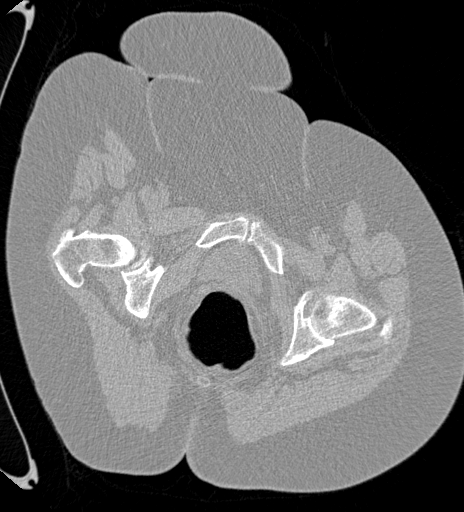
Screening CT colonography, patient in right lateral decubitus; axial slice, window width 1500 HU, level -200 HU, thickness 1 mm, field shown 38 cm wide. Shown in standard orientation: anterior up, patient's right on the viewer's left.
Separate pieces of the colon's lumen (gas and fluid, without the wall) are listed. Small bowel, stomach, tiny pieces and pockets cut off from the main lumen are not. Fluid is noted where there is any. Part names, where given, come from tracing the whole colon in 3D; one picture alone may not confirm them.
Pixels: a box is [left, top, right, bottom], an outline [x, y, x, y, ...], a point [x, y].
Level: about 15 cm below the iliac crests. One piece of colon lumen.
1. Rectum, near the midline: [188, 292, 254, 368]; 4.7 cm wide.